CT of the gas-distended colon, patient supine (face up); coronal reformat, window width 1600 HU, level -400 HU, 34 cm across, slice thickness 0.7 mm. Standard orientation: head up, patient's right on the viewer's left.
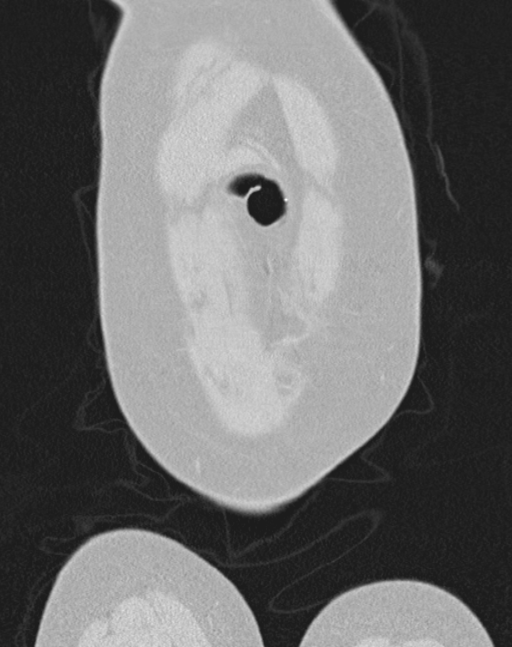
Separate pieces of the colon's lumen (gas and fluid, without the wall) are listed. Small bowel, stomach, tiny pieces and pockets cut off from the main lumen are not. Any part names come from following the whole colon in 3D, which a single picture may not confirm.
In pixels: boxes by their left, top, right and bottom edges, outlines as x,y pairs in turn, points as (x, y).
One piece of colon lumen.
| Part | Side | Place | Width | Content |
| --- | --- | --- | --- | --- |
| colon | near the midline | outline (249,176,260,176,273,182,278,188,284,203,281,215,274,221,263,224,258,222,249,212,249,196,260,190,262,187,259,184,250,186,244,194,239,194,233,188,237,180) | 2.2 cm | no fluid |